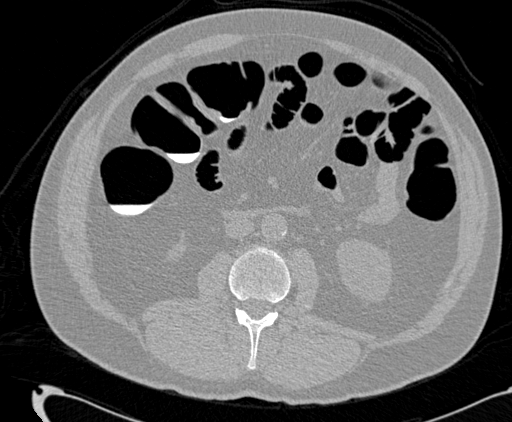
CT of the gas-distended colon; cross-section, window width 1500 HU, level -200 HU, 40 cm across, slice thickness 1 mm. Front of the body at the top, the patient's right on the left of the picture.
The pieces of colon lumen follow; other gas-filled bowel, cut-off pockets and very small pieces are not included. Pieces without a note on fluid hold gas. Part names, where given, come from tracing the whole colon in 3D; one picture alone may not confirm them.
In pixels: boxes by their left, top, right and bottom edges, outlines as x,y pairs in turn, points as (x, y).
Position: supine (face up), as the fluid layers on the posterior side.
Height: about 8 cm above the top of the iliac crests. 5 separate pieces of colon lumen.
| Part | Side | Place | Width | Content |
| --- | --- | --- | --- | --- |
| ascending colon | on the patient's right | (l=101, t=147, r=172, b=216) | 4.6 cm | fluid fills about 10%, contrast-tagged, about 770 HU, up to 11 mm deep, fluid at (l=111, t=203, r=149, b=216) |
| transverse colon | on the patient's right | outline (146,96,198,137,198,154,193,160,172,159,168,151,156,145,148,145,137,129,132,128,134,110) | 2.9 cm | fluid fills about 10%, tagged (1080 HU), up to 9 mm deep, fluid at (l=169, t=151, r=198, b=161) |
| transverse colon | on the patient's right | outline (168,83,178,83,185,88,192,105,215,126,212,130,208,133,204,133,202,127,191,115,183,112,157,90,159,86) | 1.5 cm | gas |
| transverse colon | near the midline | (l=187, t=62, r=263, b=117) | 3.5 cm | gas, with bright residue at its wall |
| descending colon | on the patient's left | (l=407, t=138, r=455, b=220) | 3.6 cm | gas |